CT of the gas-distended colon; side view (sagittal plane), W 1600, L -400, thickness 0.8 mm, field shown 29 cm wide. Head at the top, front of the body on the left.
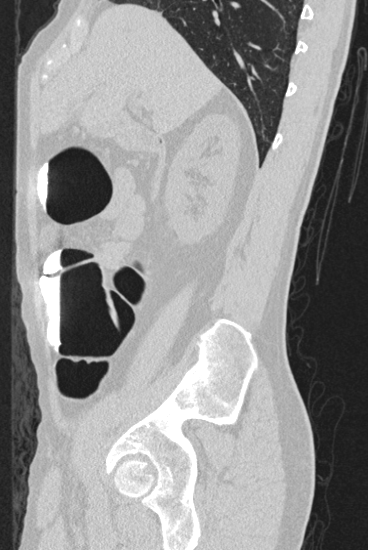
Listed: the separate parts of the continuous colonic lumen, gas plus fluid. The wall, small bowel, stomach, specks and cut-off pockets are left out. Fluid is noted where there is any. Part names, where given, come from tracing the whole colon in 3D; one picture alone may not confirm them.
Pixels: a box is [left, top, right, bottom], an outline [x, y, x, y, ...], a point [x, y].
Patient prone (lying on the front): fluid settles along the anterior wall.
The plane lies 6 cm right of the midline. Colon lumen: 4 pieces.
1. Colonic loop: [37, 147, 111, 223]; 5.4 cm wide; 10% of it is fluid, tagged bright, near 2200 HU, up to 10 mm deep, fluid at [37, 163, 49, 209].
2. Colonic loop: [39, 249, 133, 355]; 4.8 cm wide; fluid fills about 25%, tagged (990 HU), up to 20 mm deep, fluid at [39, 250, 64, 350].
3. Colonic loop: [56, 358, 107, 397]; 2.6 cm wide.
4. Colonic loop: [114, 267, 143, 303]; 2.0 cm wide.